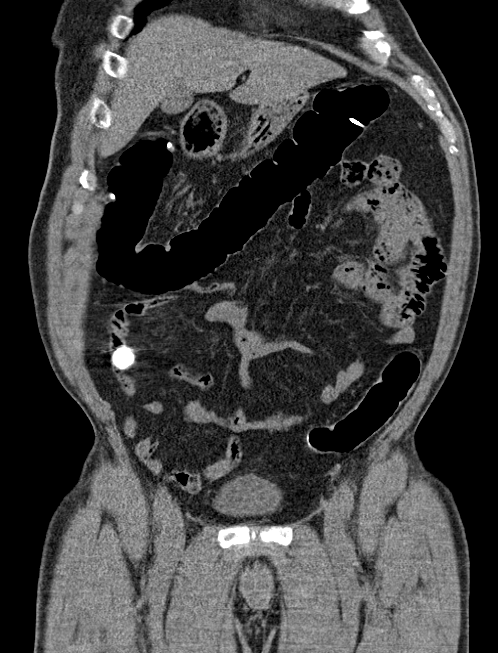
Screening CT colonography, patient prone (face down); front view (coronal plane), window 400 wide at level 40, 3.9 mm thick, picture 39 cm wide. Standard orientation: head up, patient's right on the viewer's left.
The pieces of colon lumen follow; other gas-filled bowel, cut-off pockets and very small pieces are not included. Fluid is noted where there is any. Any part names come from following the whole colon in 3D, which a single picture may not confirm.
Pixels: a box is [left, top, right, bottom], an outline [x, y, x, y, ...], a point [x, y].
Colon lumen: 3 pieces.
Transverse colon near the left colic (splenic) flexure, across the midline, at outline [359, 86, 380, 88, 387, 98, 384, 109, 351, 122, 360, 130, 339, 159, 279, 203, 211, 270, 156, 292, 98, 270, 99, 233, 110, 206, 119, 202, 109, 176, 116, 167, 131, 169, 121, 160, 126, 151, 149, 141, 169, 155, 165, 172, 154, 176, 160, 186, 131, 256, 150, 246, 168, 254, 175, 237, 198, 231, 259, 165, 277, 167, 274, 158, 283, 143, 299, 145, 298, 121, 310, 112, 322, 114, 314, 107, 318, 95]: 3.6 cm wide, a little fluid, contrast-tagged, about 1680 HU, fluid at [348, 118, 360, 123]. Cecum, on the patient's right, at [116, 349, 130, 364]: 0.9 cm wide, fluid-filled, almost no gas, tagged bright, near 1040 HU. Sigmoid colon, on the patient's left, at outline [403, 355, 411, 355, 416, 359, 417, 374, 380, 425, 348, 448, 323, 448, 312, 442, 314, 431, 326, 430, 332, 434, 339, 423, 359, 408, 374, 387, 378, 384, 383, 386, 386, 369]: 2.3 cm wide.